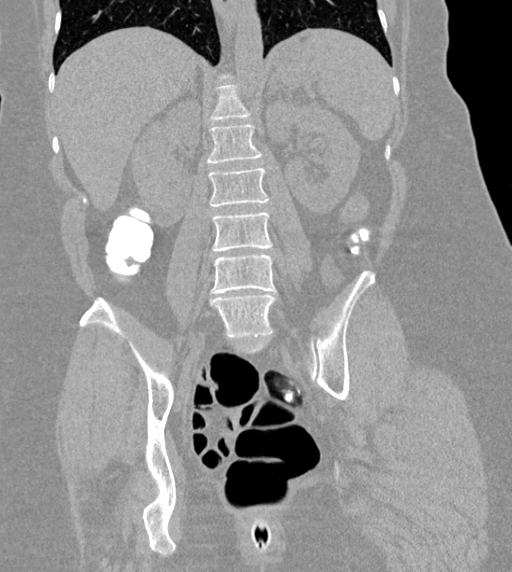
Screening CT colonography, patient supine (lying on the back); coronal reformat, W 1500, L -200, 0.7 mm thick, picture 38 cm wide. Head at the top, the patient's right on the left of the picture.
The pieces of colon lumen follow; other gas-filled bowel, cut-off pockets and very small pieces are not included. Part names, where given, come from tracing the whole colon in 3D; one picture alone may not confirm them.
Pixels: a box is [left, top, right, bottom], an outline [x, y, x, y, ...], a point [x, y].
Colon lumen: 7 pieces.
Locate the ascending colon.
On the patient's right, [106, 208, 152, 279], 3.2 cm wide, filled with fluid, tagged bright, near 1120 HU.
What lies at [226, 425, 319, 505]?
Rectum, 3.1 cm wide, filled with gas.
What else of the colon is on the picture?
Sigmoid colon, near the midline, [211, 353, 258, 405], 2.9 cm wide, no fluid.
Rectum near the sigmoid colon, near the midline, outline [267, 403, 286, 410, 289, 414, 291, 414, 292, 418, 290, 420, 279, 423, 253, 424, 260, 410], 1.4 cm wide, gas only.
Colon, near the midline, [255, 528, 266, 541], 0.5 cm wide, gas-filled; some tagged residue lies along the wall.
Sigmoid colon, near the midline, [267, 382, 283, 400], 0.4 cm wide, filled with gas.
Descending colon, on the patient's left, [349, 228, 368, 242], 0.9 cm wide, filled with fluid, contrast-tagged, about 760 HU.